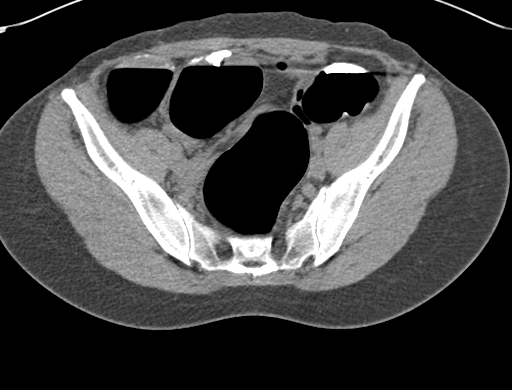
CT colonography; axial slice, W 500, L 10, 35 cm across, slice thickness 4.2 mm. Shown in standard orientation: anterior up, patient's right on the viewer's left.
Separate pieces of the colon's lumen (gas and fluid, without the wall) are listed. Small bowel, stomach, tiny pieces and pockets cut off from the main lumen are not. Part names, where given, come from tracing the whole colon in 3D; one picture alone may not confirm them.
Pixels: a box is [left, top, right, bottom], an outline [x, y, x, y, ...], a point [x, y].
Position: prone, as the fluid layers on the anterior side.
The slice lies about 7 cm below the iliac crests. Colon lumen: 4 pieces.
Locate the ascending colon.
On the patient's right, [109, 54, 172, 119], 3.5 cm wide, about 20% fluid, untagged (60 HU), up to 12 mm deep, fluid at [118, 54, 172, 70].
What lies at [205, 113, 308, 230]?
Rectosigmoid region, 5.2 cm wide, gas only.
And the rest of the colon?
Cecum, on the patient's right, [171, 49, 261, 136], 4.6 cm wide, fluid fills about 15%, about 110 HU, up to 13 mm deep, fluid at [186, 49, 255, 67].
Sigmoid colon, on the patient's left, [303, 64, 374, 120], 3.2 cm wide, 10% of it is fluid, tagged (1170 HU), up to 8 mm deep, fluid at [325, 64, 365, 75].